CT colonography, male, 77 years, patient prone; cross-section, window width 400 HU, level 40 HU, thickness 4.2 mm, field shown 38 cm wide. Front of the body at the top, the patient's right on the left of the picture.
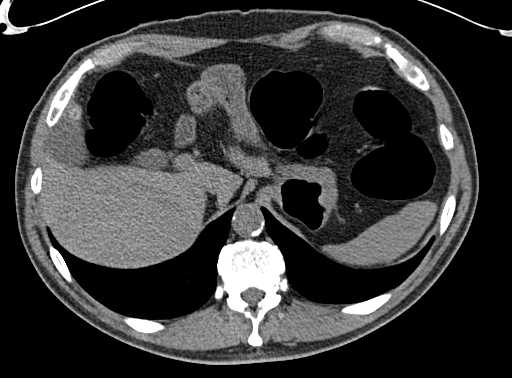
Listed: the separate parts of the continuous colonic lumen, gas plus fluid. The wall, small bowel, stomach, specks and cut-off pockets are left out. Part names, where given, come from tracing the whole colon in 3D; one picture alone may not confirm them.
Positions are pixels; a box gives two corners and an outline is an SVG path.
Level: about 19 cm above the top of the iliac crests. 6 separate pieces of colon lumen.
1. Colonic loop, on the patient's right: x1=88 y1=131 x2=123 y2=152; 1.4 cm wide; no fluid.
2. Colonic loop, on the patient's right: x1=89 y1=73 x2=148 y2=138; 3.5 cm wide; gas only.
3. Colonic loop, on the patient's left: x1=251 y1=73 x2=321 y2=147; 4.3 cm wide; gas only.
4. Colonic loop, on the patient's left: x1=302 y1=139 x2=321 y2=154; 1.0 cm wide; filled with gas.
5. Colonic loop, on the patient's left: x1=354 y1=137 x2=433 y2=198; 3.8 cm wide; filled with gas.
6. Colonic loop, on the patient's left: x1=358 y1=92 x2=407 y2=138; 2.8 cm wide; filled with gas.